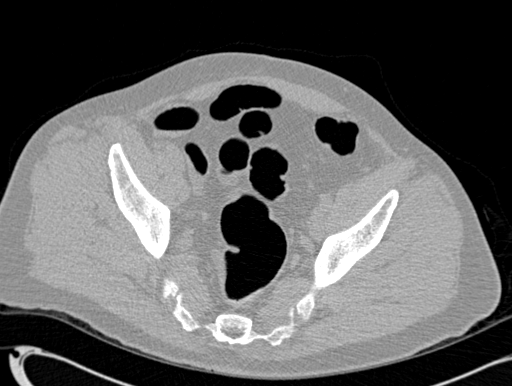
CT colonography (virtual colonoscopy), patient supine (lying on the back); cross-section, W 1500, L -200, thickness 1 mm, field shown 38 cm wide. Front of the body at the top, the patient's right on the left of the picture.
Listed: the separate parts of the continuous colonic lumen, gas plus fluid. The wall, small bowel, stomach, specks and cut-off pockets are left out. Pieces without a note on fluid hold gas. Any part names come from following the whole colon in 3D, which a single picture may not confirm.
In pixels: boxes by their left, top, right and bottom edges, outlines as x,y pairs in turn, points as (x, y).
Height: about 9 cm below the top of the iliac crests. Colon lumen: 3 pieces.
Rectosigmoid region, near the midline, at (l=221, t=196, r=285, b=298): 3.5 cm wide, gas, with bright residue at its wall. Sigmoid colon, near the midline, at (l=250, t=148, r=286, b=199): 2.2 cm wide. Sigmoid colon, on the patient's left, at (l=316, t=117, r=357, b=154): 1.9 cm wide.